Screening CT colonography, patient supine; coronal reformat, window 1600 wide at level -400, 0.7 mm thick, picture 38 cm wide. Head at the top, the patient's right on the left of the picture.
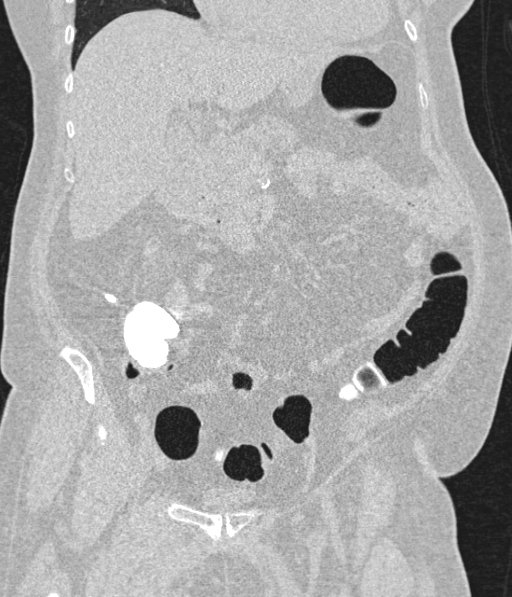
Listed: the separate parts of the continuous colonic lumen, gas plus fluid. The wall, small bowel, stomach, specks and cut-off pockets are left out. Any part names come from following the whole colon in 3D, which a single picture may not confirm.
Boxes give (left top right bottom), outlines (x y x y ...) and points (x y), in pixels.
9 separate pieces of colon lumen.
Colon, on the patient's right, at (124 302 178 366): 3.1 cm wide, filled with fluid, contrast-tagged, about 2380 HU. Colon, on the patient's right, at (155 406 199 459): 3.1 cm wide, filled with gas. Colon, near the midline, at (224 445 262 481): 2.2 cm wide, no fluid. Colon, on the patient's left, at (273 395 310 442): 2.3 cm wide, no fluid. Colon, on the patient's left, at (322 56 395 107): 3.8 cm wide, gas-filled, no fluid. Colon, on the patient's left, at outline (365 365 371 365 378 375 385 380 388 385 373 388 357 388 356 396 349 400 341 397 341 389 344 386 351 385 357 371 360 367): 1.6 cm wide, part gas, part fluid. Colon, on the patient's left, at (357 113 378 125): 0.8 cm wide, no fluid. Colon, on the patient's left, at outline (455 276 465 278 466 297 458 329 448 339 445 350 439 351 436 359 423 368 417 364 412 374 389 380 374 360 376 351 388 341 400 348 398 333 402 330 411 336 406 323 424 302 433 300 426 295 430 284 435 279): 3.1 cm wide, no fluid. Colon, on the patient's left, at (431 253 460 274): 1.4 cm wide, gas only.